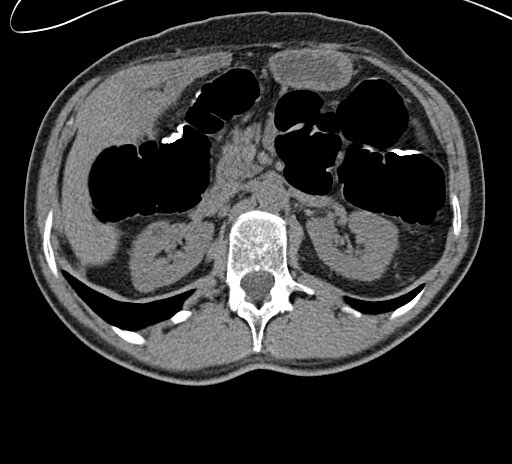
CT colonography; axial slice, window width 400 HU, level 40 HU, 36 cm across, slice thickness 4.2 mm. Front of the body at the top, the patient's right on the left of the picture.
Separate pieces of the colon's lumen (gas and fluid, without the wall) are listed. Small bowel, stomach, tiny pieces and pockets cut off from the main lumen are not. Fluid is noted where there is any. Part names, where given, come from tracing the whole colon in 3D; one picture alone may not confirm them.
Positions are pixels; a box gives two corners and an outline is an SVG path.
Patient prone (face down): fluid settles along the anterior wall.
Height: about 12 cm above the top of the iliac crests. The open lumen of the colon shows in 5 places.
Transverse colon running into the hepatic flexure, on the patient's right, at x1=91 y1=126 x2=207 y2=220: 4.1 cm wide, a little fluid, contrast-tagged, about 1640 HU, fluid at x1=161 y1=127 x2=181 y2=143. Transverse colon, near the midline, at outline M236 70L248 72L256 83L257 92L251 105L241 112H235L230 104L222 103L219 106L227 112L229 115L227 118L210 109H202V112L221 122L218 128L212 131L206 132L191 123L187 115L197 109L195 104L199 96L204 93L203 87Z: 2.5 cm wide. Sigmoid colon, on the patient's left, at x1=275 y1=92 x2=339 y2=193: 3.0 cm wide. Descending colon near the left colic (splenic) flexure, on the patient's left, at x1=339 y1=150 x2=443 y2=223: 3.7 cm wide, under 5% fluid, tagged (1520 HU), up to 4 mm deep, fluid at x1=393 y1=150 x2=414 y2=155. Transverse colon near the left colic (splenic) flexure, on the patient's left, at x1=344 y1=81 x2=403 y2=146: 3.6 cm wide.